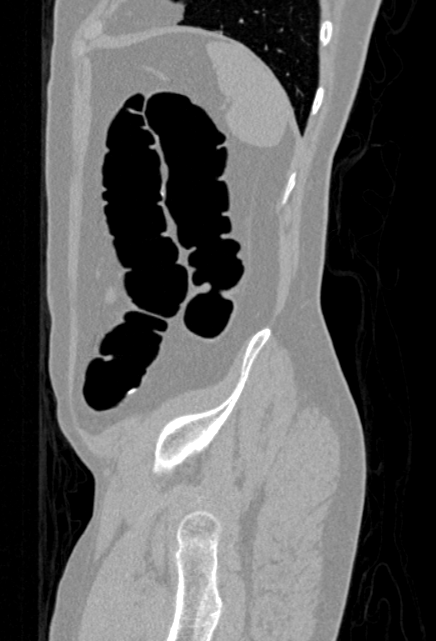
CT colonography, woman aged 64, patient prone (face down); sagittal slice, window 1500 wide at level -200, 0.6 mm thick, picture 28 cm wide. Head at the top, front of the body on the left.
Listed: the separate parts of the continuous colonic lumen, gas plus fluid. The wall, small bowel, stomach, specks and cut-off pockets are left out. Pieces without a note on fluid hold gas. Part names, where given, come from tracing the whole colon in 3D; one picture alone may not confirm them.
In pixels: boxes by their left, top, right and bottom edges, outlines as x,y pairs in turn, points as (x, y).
The plane lies 11 cm left of the midline. The open lumen of the colon shows in 3 places.
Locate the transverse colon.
Outline (131,311,165,322,164,330,152,330,161,337,157,353,145,367,137,386,128,389,110,408,95,409,88,404,83,391,88,366,95,359,110,361,114,358,112,354,101,353,102,341,115,327,125,323,125,315), 3.0 cm wide; outline (137,94,143,97,141,110,130,106,125,109,142,117,144,124,139,126,154,141,147,146,159,159,161,199,156,204,161,207,165,222,165,229,159,234,173,242,177,249,174,263,184,267,187,276,184,298,170,316,140,308,128,294,125,275,132,269,119,259,105,213,109,202,103,198,107,190,103,166,110,151,106,144,109,127,125,102), 3.6 cm wide.
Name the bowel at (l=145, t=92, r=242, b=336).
Descending colon near the splenic flexure, 3.6 cm wide.